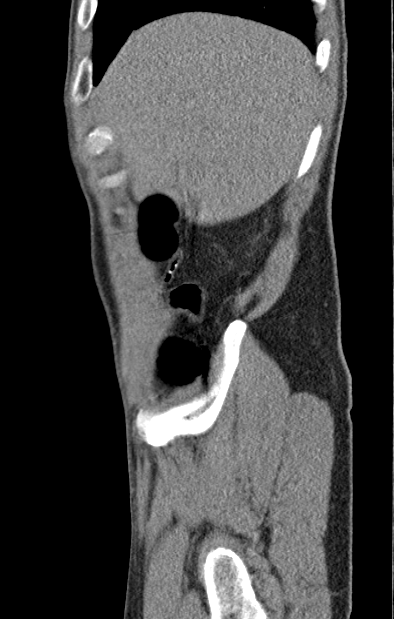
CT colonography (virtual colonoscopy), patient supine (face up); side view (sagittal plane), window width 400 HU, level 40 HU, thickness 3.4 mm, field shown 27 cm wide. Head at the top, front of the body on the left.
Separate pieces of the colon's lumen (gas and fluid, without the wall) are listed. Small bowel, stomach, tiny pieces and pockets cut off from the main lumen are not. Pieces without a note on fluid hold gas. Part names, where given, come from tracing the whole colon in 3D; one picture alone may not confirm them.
Pixels: a box is [left, top, right, bottom], an outline [x, y, x, y, ...], a point [x, y].
The plane lies 11 cm right of the midline. Colon lumen: 2 pieces.
1. Ascending colon: [143, 200, 174, 255]; 1.8 cm wide.
2. Cecum: [167, 345, 199, 378]; 1.9 cm wide.